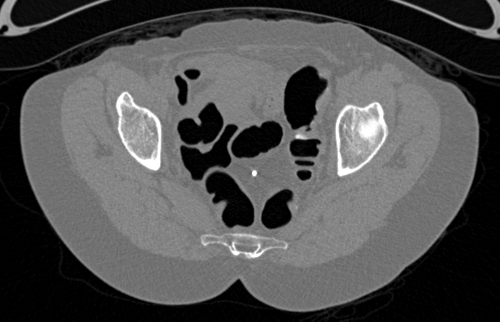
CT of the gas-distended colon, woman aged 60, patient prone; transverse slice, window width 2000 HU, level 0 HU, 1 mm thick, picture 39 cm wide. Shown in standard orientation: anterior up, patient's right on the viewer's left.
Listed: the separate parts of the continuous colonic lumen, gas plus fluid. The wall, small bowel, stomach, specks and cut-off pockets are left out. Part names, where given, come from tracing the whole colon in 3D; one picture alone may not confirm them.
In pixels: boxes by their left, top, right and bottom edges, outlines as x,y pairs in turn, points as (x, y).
Height: about 11 cm below the iliac crests. Colon lumen: 6 pieces.
1. Upper rectum or lowest sigmoid colon, near the midline: outline (213,173,223,173,229,176,248,199,253,209,253,217,250,224,236,223,228,226,223,220,223,212,228,201,221,199,214,202,213,199,216,194,214,191,209,192,206,185,208,177); 2.1 cm wide; filled with gas.
2. Sigmoid colon, near the midline: (l=232, t=122, r=281, b=156); 2.1 cm wide; gas-filled, no fluid.
3. Sigmoid colon, near the midline: (l=262, t=190, r=291, b=227); 2.0 cm wide; no fluid.
4. Sigmoid colon, on the patient's left: (l=284, t=67, r=325, b=128); 2.6 cm wide; gas only.
5. Sigmoid colon, on the patient's left: (l=290, t=140, r=319, b=155); 1.2 cm wide; gas, with bright residue at its wall.
6. Sigmoid colon, on the patient's left: (l=297, t=171, r=310, b=179); 0.7 cm wide; gas only.